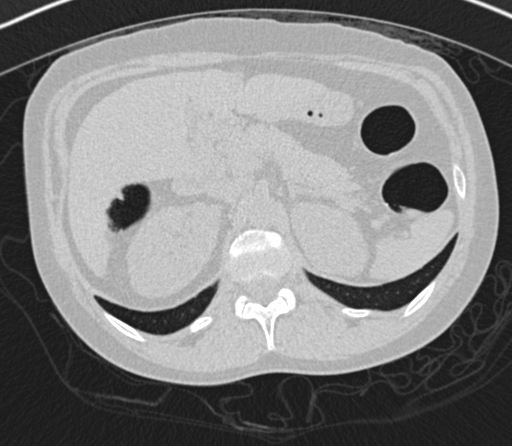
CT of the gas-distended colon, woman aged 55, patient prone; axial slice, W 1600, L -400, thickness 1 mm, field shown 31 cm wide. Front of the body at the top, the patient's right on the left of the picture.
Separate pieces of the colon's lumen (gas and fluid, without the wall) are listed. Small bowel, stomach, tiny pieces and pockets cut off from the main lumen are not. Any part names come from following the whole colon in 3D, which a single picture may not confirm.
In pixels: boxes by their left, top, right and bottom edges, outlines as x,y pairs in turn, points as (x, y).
Level: about 11 cm above the iliac crests. Colon lumen: 3 pieces.
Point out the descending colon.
On the patient's left, (l=383, t=163, r=447, b=211), 2.8 cm wide, gas only.
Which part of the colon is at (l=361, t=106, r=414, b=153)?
Transverse colon near the splenic flexure, 2.8 cm wide, no fluid.
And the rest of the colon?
Right colic (hepatic) flexure, on the patient's right, outline (136,185,143,186,148,192,148,203,145,207,145,211,140,217,124,228,121,226,118,227,114,225,115,223,110,216,110,209,116,199,122,202,125,199,123,191,126,187), 1.4 cm wide, gas-filled, no fluid.